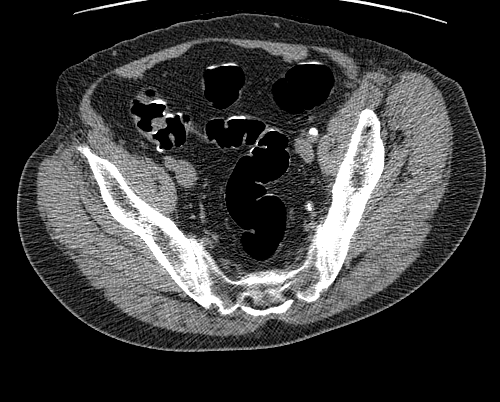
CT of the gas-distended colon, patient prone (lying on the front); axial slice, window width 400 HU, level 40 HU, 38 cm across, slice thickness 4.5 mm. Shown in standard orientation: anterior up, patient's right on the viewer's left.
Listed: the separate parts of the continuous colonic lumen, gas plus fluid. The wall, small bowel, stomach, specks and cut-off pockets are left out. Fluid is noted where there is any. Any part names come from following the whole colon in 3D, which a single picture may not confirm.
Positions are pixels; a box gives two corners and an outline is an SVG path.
Level: about 10 cm below the iliac crests. Colon lumen: 7 pieces.
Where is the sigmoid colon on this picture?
On the patient's right, outline M152 104L162 105L163 107L160 110L161 115L150 117L148 120L149 128L144 129L139 124L142 120V115L133 111L132 108L136 105L146 107Z, 0.9 cm wide, gas-filled; some tagged residue lies along the wall; on the patient's right, outline M167 114H171L173 120H176L178 116L177 119L184 131V138L183 141L178 144L177 135L173 131H168L165 134V137L169 146L165 147L162 145L160 140L155 135L159 131H163L168 128L170 123L166 115Z, 0.9 cm wide, gas, with bright residue at its wall; near the midline, x1=206 y1=66 x2=243 y2=107, 2.3 cm wide, gas, with bright residue at its wall; near the midline, outline M233 116H241L246 118L244 121L247 123V125L241 135L240 142L235 146L231 143L228 145H221L215 137H210L207 132V125L211 121L220 120L222 121V128L225 131L230 127V118Z, 1.3 cm wide; sigmoid colon near the rectum, near the midline, outline M270 132L285 139L282 149L287 153V166L276 178L264 182L253 179L251 181L264 191L252 200L278 199L283 207L284 223L272 249L258 254L248 250L244 243L245 236H255L257 230L253 226L245 228L235 220L228 209L227 188L241 159L253 158L252 152L256 148H268L265 142H259Z, 2.5 cm wide; near the midline, x1=247 y1=122 x2=263 y2=142, 0.9 cm wide; on the patient's left, x1=275 y1=62 x2=332 y2=111, 3.0 cm wide.